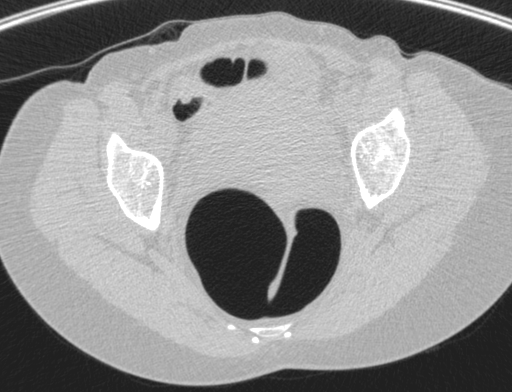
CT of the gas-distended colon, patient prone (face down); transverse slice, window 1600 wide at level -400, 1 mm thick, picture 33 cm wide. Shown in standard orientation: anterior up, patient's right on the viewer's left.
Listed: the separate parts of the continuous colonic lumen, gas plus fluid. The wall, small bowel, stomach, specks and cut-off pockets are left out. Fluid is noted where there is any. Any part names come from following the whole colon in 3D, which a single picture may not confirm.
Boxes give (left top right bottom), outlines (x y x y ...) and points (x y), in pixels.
Level: about 10 cm below the iliac crests. 3 separate pieces of colon lumen.
1. Rectum near the sigmoid colon, across the midline: (186 190 339 318); 6.1 cm wide.
2. Transverse colon, on the patient's right: (202 59 243 85); 1.6 cm wide.
3. Transverse colon, near the midline: (248 60 263 76); 0.8 cm wide.